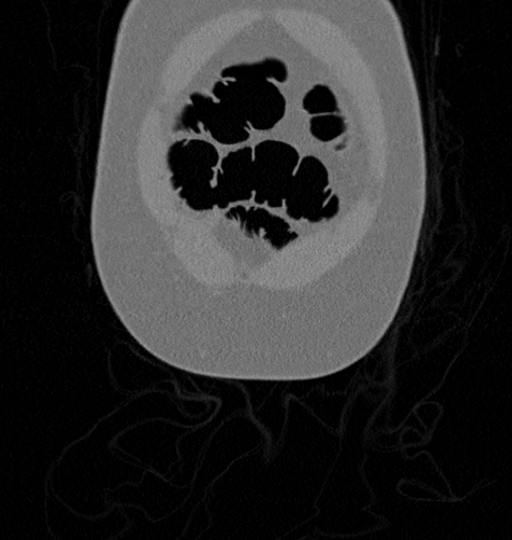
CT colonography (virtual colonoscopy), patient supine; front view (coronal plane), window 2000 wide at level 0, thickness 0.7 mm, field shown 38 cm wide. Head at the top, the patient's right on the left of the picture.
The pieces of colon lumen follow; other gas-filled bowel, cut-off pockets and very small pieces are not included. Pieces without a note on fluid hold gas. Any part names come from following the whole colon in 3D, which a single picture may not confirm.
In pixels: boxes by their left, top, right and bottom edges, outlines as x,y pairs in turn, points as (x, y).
4 separate pieces of colon lumen.
1. Loop of colon, across the midline: outline (183,140,182,147,201,140,214,148,212,189,230,152,250,148,253,162,261,142,288,144,298,157,292,176,307,156,324,167,322,192,330,191,321,207,335,196,336,211,318,220,295,218,285,197,280,206,267,199,259,203,254,189,224,207,195,209,181,195,183,186,175,187,169,163,171,147); 3.2 cm wide.
2. Loop of colon, near the midline: outline (267,59,279,61,285,70,281,81,273,76,265,78,284,101,283,113,272,126,256,128,246,120,248,127,242,127,248,136,227,143,213,137,200,120,195,125,199,132,182,123,186,108,193,105,192,95,220,102,213,92,215,85,221,82,227,86,227,81,237,80,222,76,225,69,257,65); 3.4 cm wide.
3. Loop of colon, on the patient's left: (l=303, t=85, r=336, b=112); 1.9 cm wide.
4. Loop of colon, on the patient's left: (l=311, t=115, r=342, b=140); 1.9 cm wide.